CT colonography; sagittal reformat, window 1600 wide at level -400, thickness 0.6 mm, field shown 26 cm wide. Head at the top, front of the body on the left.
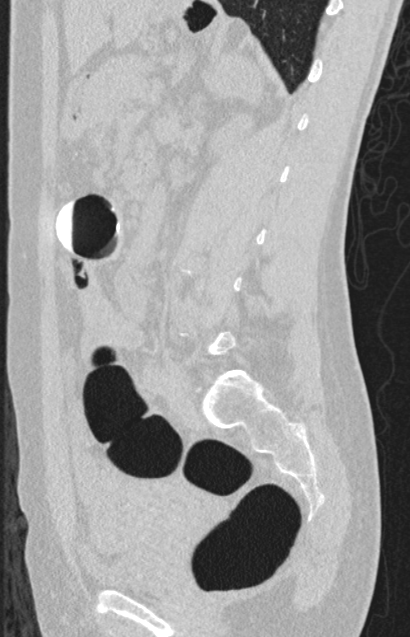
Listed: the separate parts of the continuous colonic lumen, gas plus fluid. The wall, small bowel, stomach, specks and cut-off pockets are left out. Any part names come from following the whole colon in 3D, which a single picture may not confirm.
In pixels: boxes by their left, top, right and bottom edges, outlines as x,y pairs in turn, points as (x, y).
The fluid lies against the anterior wall of the bowel, so the patient is prone (lying on the front).
The plane lies 3 cm left of the midline. Colon lumen: 4 pieces.
| Part | Place | Width | Content |
| --- | --- | --- | --- |
| transverse colon | (l=55, t=195, r=115, b=257) | 3.5 cm | fluid fills about 25%, contrast-tagged, about 740 HU, up to 14 mm deep, fluid at (l=55, t=201, r=76, b=253) |
| sigmoid colon | outline (100,348,107,348,114,357,108,365,122,367,129,376,146,407,140,417,145,420,159,416,178,435,180,455,167,475,143,477,127,473,108,455,112,441,100,441,93,433,85,411,84,389,89,374,100,366,93,360) | 3.6 cm | gas-filled, no fluid |
| rectosigmoid region | (l=184, t=440, r=250, b=495) | 3.0 cm | filled with gas |
| rectum | outline (266,484,287,493,299,512,299,527,287,555,260,583,230,589,201,588,192,562,198,545,231,518,232,511,248,493) | 4.4 cm | gas-filled, no fluid |